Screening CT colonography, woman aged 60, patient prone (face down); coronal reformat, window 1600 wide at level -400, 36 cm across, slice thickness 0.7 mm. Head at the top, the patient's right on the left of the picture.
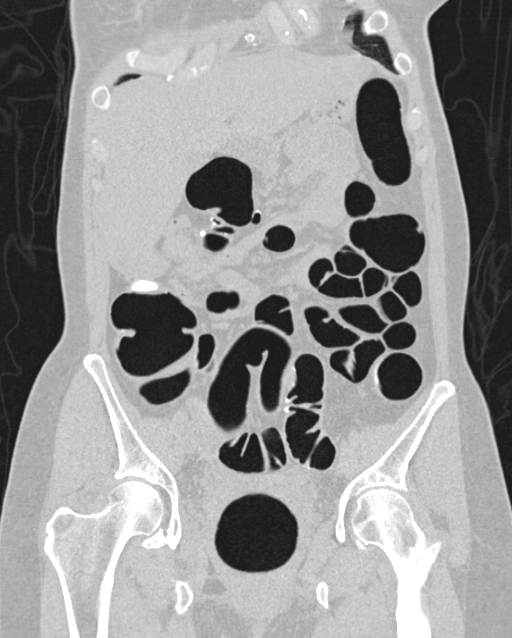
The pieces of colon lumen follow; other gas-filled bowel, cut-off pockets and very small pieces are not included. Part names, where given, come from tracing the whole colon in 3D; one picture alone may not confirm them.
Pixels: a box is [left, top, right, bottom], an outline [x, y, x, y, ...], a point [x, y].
14 separate pieces of colon lumen.
1. Cecum, on the patient's right: [111, 293, 195, 375]; 3.5 cm wide; gas only.
2. Ascending colon, on the patient's right: [132, 282, 157, 290]; 0.7 cm wide; filled with fluid, tagged bright, near 1610 HU.
3. Cecum, on the patient's right: outline [184, 371, 187, 371, 187, 383, 182, 391, 170, 400, 154, 403, 149, 401, 140, 392, 141, 388, 151, 381, 169, 378]; 1.7 cm wide; gas only.
4. Transverse colon near the right colic (hepatic) flexure, near the midline: [186, 157, 252, 225]; 3.5 cm wide; filled with gas.
5. Transverse colon, on the patient's right: [206, 234, 227, 250]; 1.1 cm wide; no fluid.
6. Transverse colon, on the patient's right: [207, 292, 238, 311]; 1.4 cm wide; filled with gas.
7. Sigmoid colon, near the midline: outline [255, 328, 277, 335, 289, 349, 279, 378, 277, 402, 268, 409, 262, 400, 261, 376, 269, 353, 265, 349, 260, 353, 258, 365, 244, 364, 249, 375, 244, 417, 239, 424, 224, 427, 209, 408, 210, 389, 232, 347, 247, 331]; 2.6 cm wide; no fluid.
8. Rectum, near the midline: [216, 495, 296, 571]; 5.3 cm wide; gas only.
9. Sigmoid colon, on the patient's left: outline [291, 406, 318, 415, 314, 424, 304, 431, 306, 435, 313, 434, 319, 430, 311, 450, 303, 462, 300, 461, 298, 456, 293, 455, 287, 439, 287, 420, 296, 412, 289, 409]; 1.5 cm wide; gas-filled, no fluid.
10. Sigmoid colon, on the patient's left: [288, 354, 322, 403]; 1.8 cm wide; no fluid.
11. Sigmoid colon, on the patient's left: [310, 437, 334, 468]; 1.4 cm wide; no fluid.
12. Transverse colon, on the patient's left: [350, 215, 424, 271]; 3.7 cm wide; no fluid.
13. Splenic flexure running into the transverse colon, on the patient's left: [357, 78, 409, 184]; 3.1 cm wide; no fluid.
14. Junction of the sigmoid and descending colon, on the patient's left: [378, 353, 421, 399]; 2.9 cm wide; gas, with bright residue at its wall.